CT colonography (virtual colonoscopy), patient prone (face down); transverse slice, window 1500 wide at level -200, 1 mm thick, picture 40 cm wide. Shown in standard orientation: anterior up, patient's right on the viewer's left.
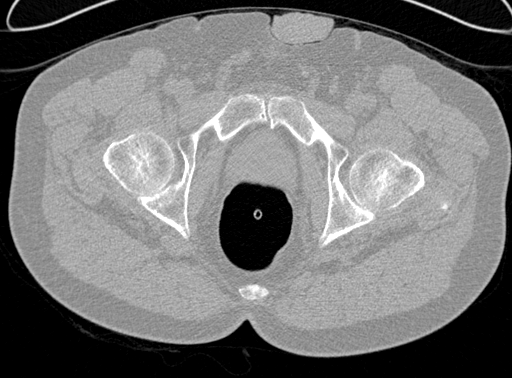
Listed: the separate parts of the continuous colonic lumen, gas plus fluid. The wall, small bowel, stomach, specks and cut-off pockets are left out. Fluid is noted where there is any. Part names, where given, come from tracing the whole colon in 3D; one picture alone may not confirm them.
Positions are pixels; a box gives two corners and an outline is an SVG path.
The slice lies about 16 cm below the top of the iliac crests. Colon lumen: one piece.
1. Rectum, near the midline: x1=220 y1=183 x2=291 y2=269; 5.5 cm wide.